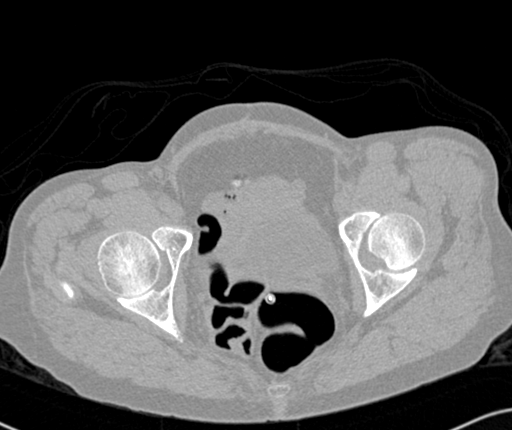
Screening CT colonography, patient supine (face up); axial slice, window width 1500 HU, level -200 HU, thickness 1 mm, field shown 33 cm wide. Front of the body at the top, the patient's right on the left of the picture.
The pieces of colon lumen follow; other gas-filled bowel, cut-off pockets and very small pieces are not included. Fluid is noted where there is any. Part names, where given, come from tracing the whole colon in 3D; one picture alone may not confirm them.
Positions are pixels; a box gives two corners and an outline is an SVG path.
The slice lies about 13 cm below the top of the iliac crests. Colon lumen: one piece.
Colonic loop, near the midline, at outline M274 293L313 297L327 308L333 320L331 335L316 344L299 362L282 371L274 370L265 363L262 356L264 341L272 335L292 334L305 338L306 334L291 321L271 326L262 323L259 309L263 300L269 305L276 302Z: 2.3 cm wide.